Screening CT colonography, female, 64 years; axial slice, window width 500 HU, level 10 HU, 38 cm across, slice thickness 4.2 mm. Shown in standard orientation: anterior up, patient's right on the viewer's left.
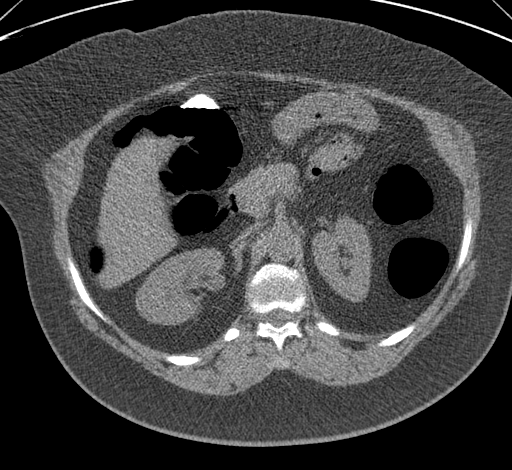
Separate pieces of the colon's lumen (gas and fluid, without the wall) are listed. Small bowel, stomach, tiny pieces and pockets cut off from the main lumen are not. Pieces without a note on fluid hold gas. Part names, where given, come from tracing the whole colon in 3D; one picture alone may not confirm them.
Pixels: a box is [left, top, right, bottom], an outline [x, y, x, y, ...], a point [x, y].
Patient prone: fluid settles along the front wall.
The slice lies about 14 cm above the iliac crests. 4 separate pieces of colon lumen.
Transverse colon, on the patient's right, at outline [198, 95, 211, 99, 231, 122, 240, 145, 239, 157, 234, 164, 222, 166, 228, 171, 216, 186, 188, 188, 176, 181, 182, 189, 178, 192, 167, 180, 176, 177, 173, 166, 179, 152, 188, 150, 200, 156, 201, 151, 191, 143, 197, 137, 195, 133, 158, 132, 153, 126, 143, 124, 125, 144, 119, 144, 116, 138, 138, 117, 179, 109]: 2.9 cm wide, fluid fills about 10%, tagged (1190 HU), up to 12 mm deep, fluid at [180, 95, 217, 111]. Transverse colon, on the patient's right, at [177, 195, 216, 232]: 2.3 cm wide. Transverse colon near the splenic flexure, on the patient's left, at [374, 167, 430, 222]: 3.3 cm wide. Descending colon, on the patient's left, at [389, 240, 446, 296]: 3.8 cm wide.
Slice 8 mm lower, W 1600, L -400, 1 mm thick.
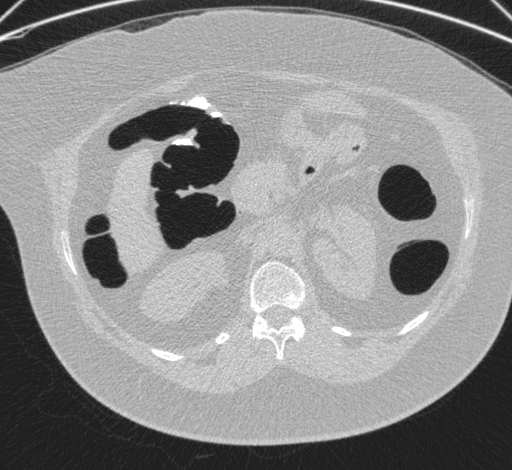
Colon lumen: 5 pieces.
Hepatic flexure, on the patient's right, at [83, 234, 125, 287]: 2.3 cm wide. Hepatic flexure, on the patient's right, at [86, 215, 108, 233]: 1.2 cm wide. Transverse colon, on the patient's right, at outline [195, 97, 208, 104, 203, 114, 221, 114, 220, 123, 230, 126, 237, 136, 237, 151, 232, 166, 219, 181, 200, 187, 189, 183, 173, 192, 180, 199, 195, 193, 213, 196, 216, 207, 223, 201, 230, 202, 234, 216, 226, 227, 174, 248, 166, 241, 158, 220, 160, 205, 156, 193, 161, 190, 152, 184, 152, 171, 159, 162, 168, 169, 172, 167, 163, 155, 176, 140, 188, 139, 198, 150, 198, 128, 192, 126, 159, 140, 142, 136, 121, 148, 113, 148, 109, 140, 111, 133, 128, 121, 170, 102, 187, 102]: 3.1 cm wide, 5% of it is fluid, tagged (780 HU), up to 10 mm deep, fluid at [168, 97, 208, 110], [210, 112, 221, 118] and [173, 139, 191, 146]. Transverse colon, on the patient's left, at [379, 165, 435, 220]: 3.5 cm wide. Descending colon, on the patient's left, at [390, 241, 447, 293]: 3.4 cm wide.
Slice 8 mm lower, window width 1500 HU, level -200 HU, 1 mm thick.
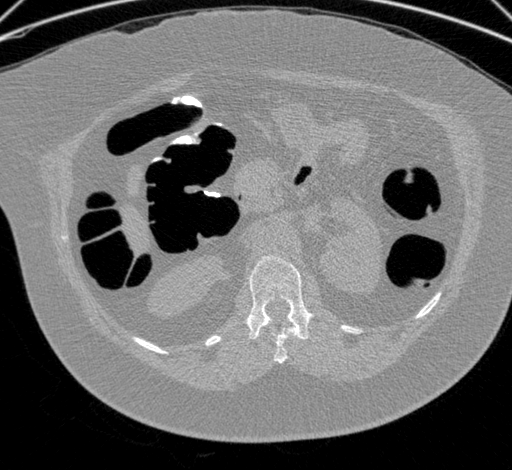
8 separate pieces of colon lumen.
Hepatic flexure, on the patient's right, at [78, 210, 120, 240]: 1.8 cm wide. Hepatic flexure, on the patient's right, at [81, 231, 132, 288]: 3.1 cm wide. Hepatic flexure running into the upper cecum or lowest ascending colon, on the patient's right, at [87, 193, 113, 207]: 1.0 cm wide. Transverse colon, on the patient's right, at outline [183, 96, 191, 96, 201, 104, 200, 114, 193, 116, 186, 126, 155, 136, 121, 154, 109, 150, 108, 134, 116, 124]: 2.2 cm wide, fluid fills about 10%, contrast-tagged, about 1160 HU, up to 10 mm deep, fluid at [168, 96, 201, 109]. Hepatic flexure, on the patient's right, at outline [145, 255, 149, 257, 150, 262, 150, 267, 146, 275, 139, 283, 135, 285, 127, 285, 131, 272, 138, 260, 137, 259, 140, 259]: 1.1 cm wide. Transverse colon, on the patient's right, at [146, 126, 238, 252]: 3.5 cm wide, 5% of it is fluid, contrast-tagged, about 980 HU, up to 8 mm deep, fluid at [172, 135, 195, 145] and [204, 191, 221, 198]. Transverse colon, on the patient's left, at [383, 168, 439, 219]: 2.4 cm wide. Descending colon, on the patient's left, at [387, 235, 444, 285]: 3.0 cm wide.